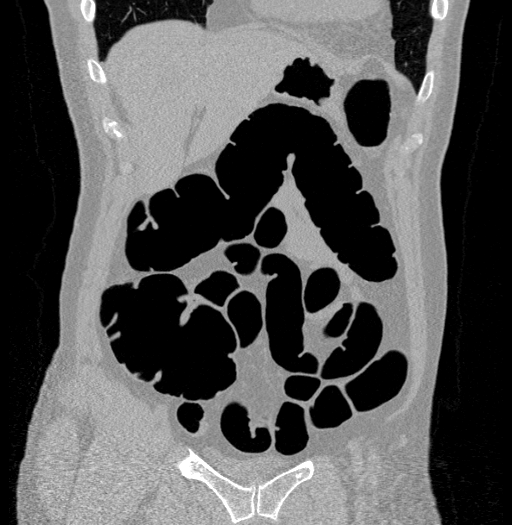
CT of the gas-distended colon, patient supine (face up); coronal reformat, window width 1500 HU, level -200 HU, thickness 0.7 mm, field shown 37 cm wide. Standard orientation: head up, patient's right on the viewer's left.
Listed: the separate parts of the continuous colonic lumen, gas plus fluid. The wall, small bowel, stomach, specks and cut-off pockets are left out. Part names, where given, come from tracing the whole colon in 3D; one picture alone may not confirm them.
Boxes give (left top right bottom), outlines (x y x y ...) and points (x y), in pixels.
5 separate pieces of colon lumen.
Cecum, on the patient's right, at (100 274 235 399): 4.9 cm wide, gas only. Transverse colon near the right colic (hepatic) flexure, across the midline, at outline (275 103 305 109 328 123 336 139 332 145 340 145 347 167 360 175 354 193 366 191 378 212 378 221 369 226 389 234 393 275 368 280 338 258 297 186 294 152 286 155 282 182 249 233 221 237 170 270 134 268 126 243 136 203 146 216 135 229 143 231 149 222 154 230 159 227 151 198 167 189 178 198 175 185 187 176 211 178 228 200 217 160 229 143 236 145 230 138 241 122): 4.4 cm wide, gas only. Sigmoid colon, on the patient's left, at (310 386 351 427): 2.4 cm wide, gas only. Left colic (splenic) flexure running into the transverse colon, on the patient's left, at (344 80 389 146): 3.2 cm wide, gas-filled, no fluid. Sigmoid colon, on the patient's left, at outline (394 351 400 353 406 361 405 377 399 390 373 408 358 410 348 395 346 385 375 361): 2.8 cm wide, no fluid.